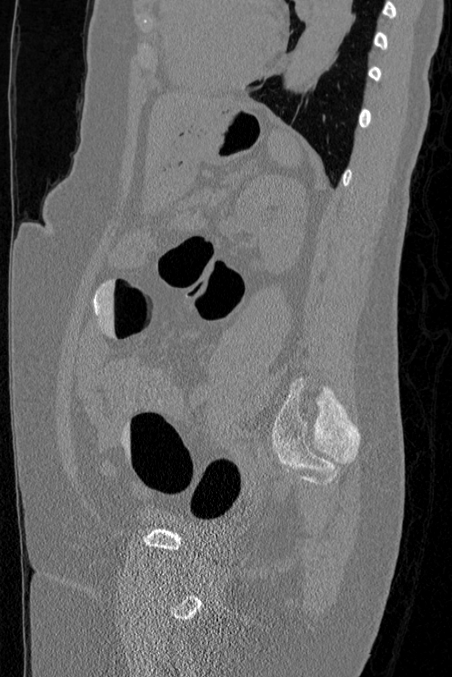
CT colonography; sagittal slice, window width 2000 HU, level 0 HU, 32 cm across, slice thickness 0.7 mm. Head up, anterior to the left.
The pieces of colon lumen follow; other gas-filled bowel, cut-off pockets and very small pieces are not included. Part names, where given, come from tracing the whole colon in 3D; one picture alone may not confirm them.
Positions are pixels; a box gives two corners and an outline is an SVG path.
The fluid lies against the anterior wall of the bowel, so the patient is prone (lying on the front).
The plane lies 4 cm left of the midline. The open lumen of the colon shows in 5 places.
Transverse colon at x1=92 y1=279 x2=146 y2=338: 3.5 cm wide, about 45% fluid, tagged (330 HU), up to 19 mm deep, fluid at x1=92 y1=281 x2=118 y2=338. Sigmoid colon at x1=122 y1=413 x2=192 y2=492: 3.8 cm wide, about 10% fluid, contrast-tagged, about 310 HU, up to 8 mm deep, fluid at x1=122 y1=417 x2=132 y2=458. Sigmoid colon at x1=159 y1=237 x2=213 y2=287: 2.8 cm wide, gas only. Sigmoid colon at x1=191 y1=459 x2=239 y2=518: 2.7 cm wide, no fluid. Sigmoid colon at outline M217 261L222 262L228 269L237 273L244 288L239 301L223 317L206 319L202 317L195 303L206 292Z: 2.5 cm wide, gas only.